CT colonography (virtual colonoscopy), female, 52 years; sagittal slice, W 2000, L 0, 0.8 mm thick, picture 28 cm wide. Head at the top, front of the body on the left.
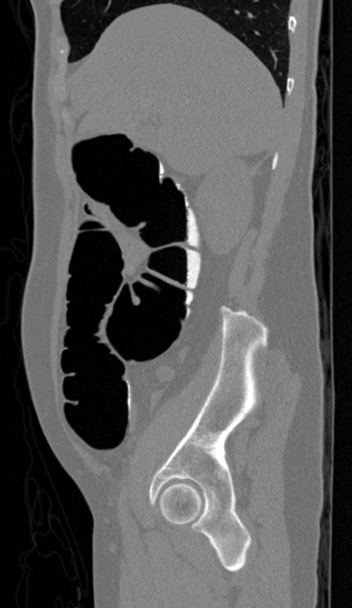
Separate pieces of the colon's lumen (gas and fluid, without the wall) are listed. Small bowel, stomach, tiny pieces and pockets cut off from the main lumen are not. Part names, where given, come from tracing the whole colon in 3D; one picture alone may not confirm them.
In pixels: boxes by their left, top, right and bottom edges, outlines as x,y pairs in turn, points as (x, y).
The fluid lies against the posterior wall of the bowel, so the patient is supine (face up).
The plane lies 7 cm right of the midline. The open lumen of the colon shows in 5 places.
| Part | Place | Width | Content |
| --- | --- | --- | --- |
| transverse colon | (l=61, t=231, r=131, b=448) | 4.1 cm | under 5% fluid, tagged bright, near 490 HU, up to 4 mm deep, fluid at (l=127, t=390, r=131, b=401) |
| right colic (hepatic) flexure running into the ascending colon | outline (115,134,124,135,131,142,131,153,139,148,155,157,160,184,166,178,180,184,181,188,176,189,185,194,197,219,198,241,150,246,140,234,146,220,129,226,108,204,92,198,82,188,73,167,74,146) | 4.7 cm | about 5% fluid, tagged (820 HU), up to 13 mm deep, fluid at (l=174, t=182, r=181, b=188) and (l=183, t=193, r=199, b=241) |
| transverse colon | (l=80, t=221, r=102, b=228) | 0.6 cm | gas only |
| ascending colon | outline (143,273,178,289,187,288,192,297,189,312,178,318,180,329,166,349,148,359,126,359,111,343,107,324,125,285,134,306,141,302,133,288,137,281,159,291) | 4.2 cm | under 5% fluid, tagged (770 HU), up to 8 mm deep, fluid at (l=183, t=288, r=192, b=314) |
| ascending colon | (l=148, t=247, r=201, b=284) | 2.5 cm | fluid fills about 35%, tagged bright, near 840 HU, up to 15 mm deep, fluid at (l=183, t=247, r=201, b=284) |